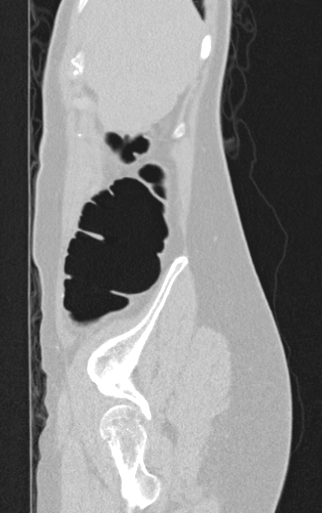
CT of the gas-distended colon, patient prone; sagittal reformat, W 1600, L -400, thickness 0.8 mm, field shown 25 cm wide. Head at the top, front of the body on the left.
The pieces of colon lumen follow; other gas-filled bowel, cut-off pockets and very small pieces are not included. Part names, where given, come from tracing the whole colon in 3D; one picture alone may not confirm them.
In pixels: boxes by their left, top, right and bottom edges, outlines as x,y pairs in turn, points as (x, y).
The plane lies 10 cm right of the midline. 3 separate pieces of colon lumen.
| Part | Place | Width | Content |
| --- | --- | --- | --- |
| cecum near the ascending colon | (l=64, t=178, r=167, b=321) | 4.9 cm | no fluid |
| right colic (hepatic) flexure | outline (111,133,116,134,125,143,131,142,137,137,141,136,147,141,146,150,141,153,133,151,131,154,134,159,126,162,122,158,120,149,113,148,108,142,108,135) | 1.2 cm | no fluid |
| ascending colon near the cecum | outline (146,165,151,165,159,168,162,176,157,184,163,190,163,197,156,193,154,189,154,182,148,181,140,175,140,170) | 1.2 cm | gas-filled, no fluid |